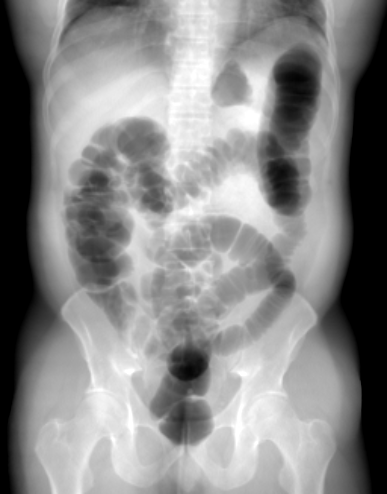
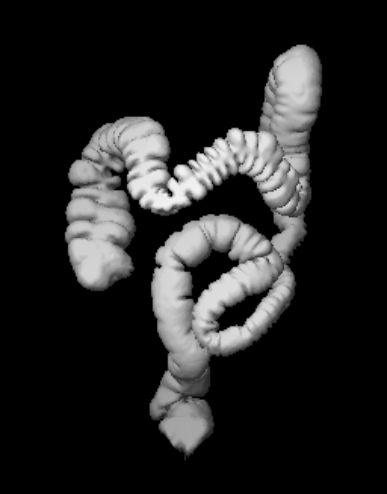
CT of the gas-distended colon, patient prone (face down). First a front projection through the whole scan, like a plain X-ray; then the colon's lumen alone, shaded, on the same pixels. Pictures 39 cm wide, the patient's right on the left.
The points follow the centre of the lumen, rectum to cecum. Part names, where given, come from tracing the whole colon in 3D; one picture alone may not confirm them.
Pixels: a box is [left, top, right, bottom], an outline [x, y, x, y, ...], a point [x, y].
Rectum: [189, 450], [197, 423], [178, 407], [178, 391].
Upper rectum or lowest sigmoid colon: [178, 391], [187, 369], [194, 355].
Sigmoid colon: [194, 355], [176, 332], [170, 292], [175, 254], [208, 234], [244, 242], [268, 269], [240, 284], [209, 308], [214, 340], [234, 340].
Junction of the sigmoid and descending colon: [234, 340], [264, 318], [284, 292], [285, 283].
Descending colon: [285, 283], [278, 258], [294, 226], [282, 191], [275, 156], [281, 118], [292, 88], [292, 83].
Left colic (splenic) flexure: [292, 83], [299, 65], [300, 94], [298, 102].
Transverse colon: [298, 102], [288, 134], [288, 170], [285, 202], [273, 177], [250, 151], [218, 159], [188, 187], [160, 202], [146, 170], [142, 142].
Hepatic flexure: [142, 142], [120, 141], [99, 164].
Ascending colon: [99, 164], [101, 194].
Cecum-ascending junction: [101, 194], [105, 227].
Cecum: [105, 227], [98, 252], [96, 263].
Centerline length 160 cm. It holds 1,750 mL of gas and under 10 mL of fluid. The lumen is widest in the descending colon (4.3 cm). The splenic flexure is 22 cm and the hepatic flexure 14 cm above the top of the iliac crests. The sigmoid colon loops up to 5 cm above the top of the iliac crests.